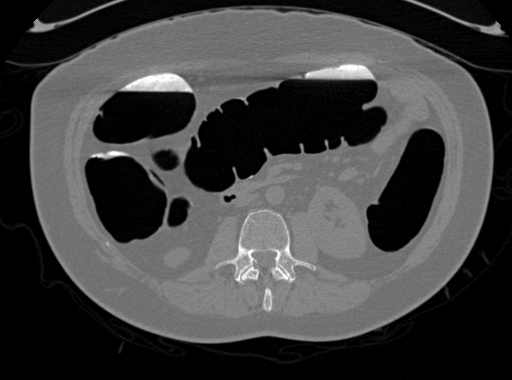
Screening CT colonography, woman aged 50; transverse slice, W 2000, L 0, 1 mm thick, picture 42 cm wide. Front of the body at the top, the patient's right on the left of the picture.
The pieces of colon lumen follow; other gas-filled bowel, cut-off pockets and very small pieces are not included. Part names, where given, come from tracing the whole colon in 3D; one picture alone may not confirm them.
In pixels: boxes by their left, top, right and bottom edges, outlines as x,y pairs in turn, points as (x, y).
Position: prone (face down), as the fluid layers on the anterior side.
The slice lies about 7 cm above the iliac crests. The open lumen of the colon shows in 6 places.
1. Hepatic flexure running into the ascending colon, on the patient's right: (l=85, t=151, r=165, b=241); 5.2 cm wide; about 5% fluid, tagged (660 HU), up to 8 mm deep, fluid at (l=91, t=151, r=126, b=160).
2. Transverse colon, on the patient's right: (l=93, t=73, r=194, b=142); 5.0 cm wide; about 20% fluid, tagged (790 HU), up to 17 mm deep, fluid at (l=119, t=73, r=191, b=93).
3. Transverse colon, on the patient's right: (l=154, t=151, r=176, b=169); 1.3 cm wide; filled with gas.
4. Hepatic flexure, on the patient's right: (l=168, t=199, r=187, b=225); 1.4 cm wide; filled with gas.
5. Transverse colon, across the midline: outline (343,64,364,65,374,77,375,95,361,109,380,108,385,121,372,138,351,145,341,135,334,148,329,147,325,138,325,149,319,152,306,152,302,142,298,143,300,151,296,153,272,154,264,146,266,159,259,169,240,178,233,165,234,180,222,190,206,190,191,181,185,161,193,137,196,147,201,146,198,132,210,113,216,109,222,113,221,105,233,99,247,106,247,98,253,93,277,89,284,81,300,81,309,72); 5.7 cm wide; fluid fills about 5%, tagged bright, near 660 HU, up to 16 mm deep, fluid at (l=301, t=64, r=374, b=82).
6. Descending colon, on the patient's left: outline (422,129,434,131,442,140,440,178,419,230,401,247,384,250,370,236,367,210,380,203,410,138); 4.1 cm wide; filled with gas.